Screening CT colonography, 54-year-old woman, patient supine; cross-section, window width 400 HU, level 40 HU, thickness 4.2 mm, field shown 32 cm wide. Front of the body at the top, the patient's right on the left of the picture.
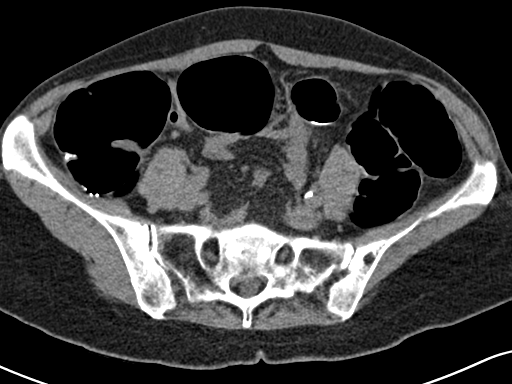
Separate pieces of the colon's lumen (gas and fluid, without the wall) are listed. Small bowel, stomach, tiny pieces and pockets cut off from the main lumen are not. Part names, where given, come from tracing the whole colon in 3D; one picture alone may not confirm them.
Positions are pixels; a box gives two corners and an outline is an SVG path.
Height: about 4 cm below the iliac crests. 6 separate pieces of colon lumen.
1. Colon, on the patient's right: outline M143 72L151 74L168 90L163 124L145 145L141 138H112L108 147L133 154L136 163L110 189L93 192L70 166V162L82 161L87 155L64 149L58 142L55 128L59 109L75 92L83 90L91 98L95 93L91 87L96 83Z; 3.9 cm wide; gas-filled; some tagged residue lies along the wall.
2. Colon, near the midline: x1=178 y1=57 x2=270 y2=131; 4.3 cm wide; gas-filled, no fluid.
3. Colon, on the patient's left: x1=292 y1=80 x2=338 y2=125; 1.9 cm wide; about 5% fluid, tagged bright, near 400 HU, up to 4 mm deep, fluid at x1=310 y1=120 x2=323 y2=125.
4. Colon, on the patient's left: outline M363 117L375 122L392 140L396 150L390 159L394 161L403 156L408 161V165H395L386 170L370 172L358 161L348 138Z; 2.4 cm wide; gas only.
5. Colon, on the patient's left: x1=355 y1=171 x2=418 y2=223; 2.4 cm wide; gas only.
6. Colon, on the patient's left: outline M395 83H403L409 89L423 88L432 96L431 101L442 107L455 133L451 147L458 145L459 149L458 162L450 172L430 173L402 146L405 134L394 132L389 122L381 120L382 108L378 100L388 85Z; 2.9 cm wide; no fluid.